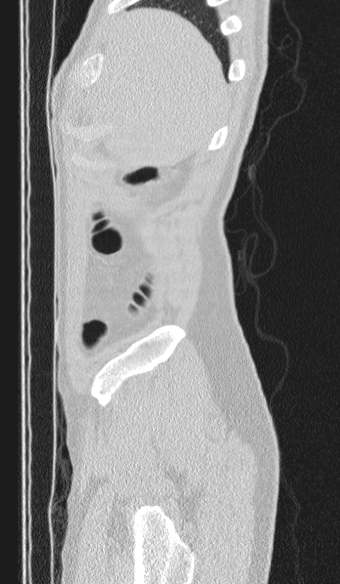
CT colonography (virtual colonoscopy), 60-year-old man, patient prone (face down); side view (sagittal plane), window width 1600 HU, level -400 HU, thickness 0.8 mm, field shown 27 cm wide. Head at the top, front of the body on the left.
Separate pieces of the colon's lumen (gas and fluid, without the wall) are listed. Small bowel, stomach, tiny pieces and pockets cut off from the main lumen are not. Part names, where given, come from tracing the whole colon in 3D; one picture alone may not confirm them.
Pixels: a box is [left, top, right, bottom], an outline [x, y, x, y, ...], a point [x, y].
The plane lies 13 cm right of the midline. Colon lumen: 3 pieces.
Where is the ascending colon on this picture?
[127, 168, 156, 182], 0.9 cm wide, gas-filled, no fluid.
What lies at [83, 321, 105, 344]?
Cecum, 1.3 cm wide, gas-filled, no fluid.
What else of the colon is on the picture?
Transverse colon, [93, 230, 120, 253], 1.7 cm wide, gas only.